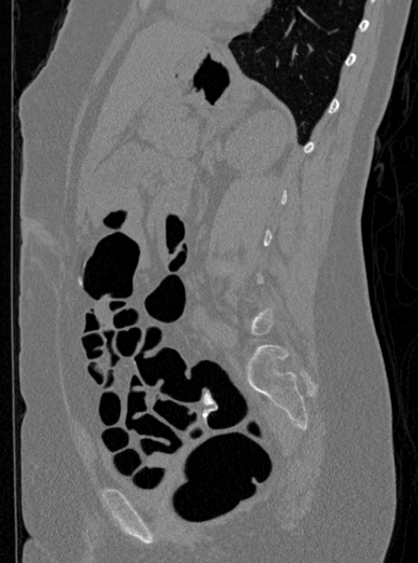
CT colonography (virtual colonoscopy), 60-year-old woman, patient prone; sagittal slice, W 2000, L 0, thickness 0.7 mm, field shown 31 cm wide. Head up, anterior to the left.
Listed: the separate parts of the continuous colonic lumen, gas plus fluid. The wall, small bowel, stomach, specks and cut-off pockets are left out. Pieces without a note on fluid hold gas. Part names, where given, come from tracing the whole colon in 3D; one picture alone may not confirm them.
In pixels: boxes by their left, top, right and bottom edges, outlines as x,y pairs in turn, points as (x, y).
The plane lies 3 cm left of the midline. Colon lumen: 6 pieces.
1. Transverse colon: (l=78, t=232, r=139, b=299); 3.4 cm wide; a trace of fluid.
2. Sigmoid colon: outline (163,348,174,349,178,354,185,365,183,374,187,380,191,379,192,368,200,361,216,363,245,402,246,411,241,419,230,426,213,428,208,423,208,416,219,406,208,387,200,389,197,400,185,401,162,392,165,382,162,378,154,384,147,383,135,357,142,353,144,359,151,358); 2.2 cm wide; gas-filled; some tagged residue lies along the wall.
3. Sigmoid colon: outline (151,328,157,328,160,331,160,338,155,345,150,348,147,348,146,350,141,351,146,341,147,332); 1.0 cm wide.
4. Sigmoid colon: (l=145, t=275, r=184, b=321); 2.6 cm wide.
5. Rectum: (l=174, t=432, r=270, b=521); 4.7 cm wide.
6. Rectosigmoid region: (l=248, t=423, r=259, b=435); 0.6 cm wide.